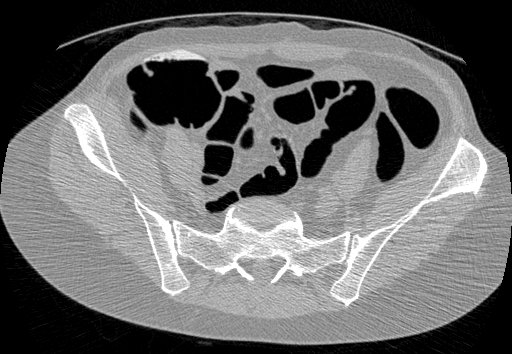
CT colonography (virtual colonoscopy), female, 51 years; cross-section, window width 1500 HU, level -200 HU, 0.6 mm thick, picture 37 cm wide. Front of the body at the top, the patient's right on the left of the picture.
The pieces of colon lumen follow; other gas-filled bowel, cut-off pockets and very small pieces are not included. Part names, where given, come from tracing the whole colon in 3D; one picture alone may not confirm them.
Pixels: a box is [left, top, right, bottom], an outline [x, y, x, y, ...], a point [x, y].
Position: prone, as the fluid layers on the front side.
The slice lies about 4 cm below the top of the iliac crests. The open lumen of the colon shows in 2 places.
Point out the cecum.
On the patient's right, [127, 50, 220, 127], 4.2 cm wide, about 10% fluid, contrast-tagged, about 350 HU, up to 9 mm deep, fluid at [146, 50, 204, 62].
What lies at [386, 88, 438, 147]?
Sigmoid colon near the descending colon, 2.7 cm wide, gas-filled, no fluid.